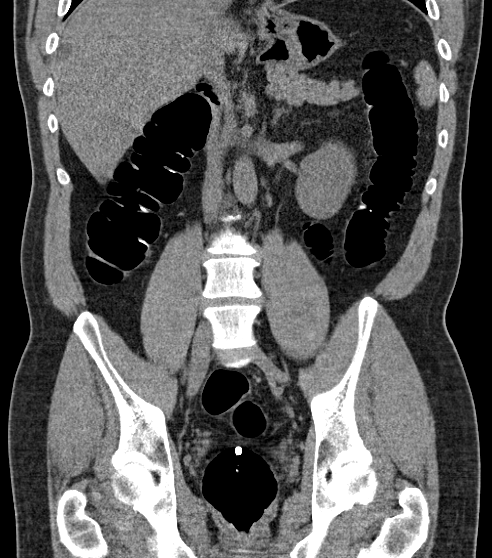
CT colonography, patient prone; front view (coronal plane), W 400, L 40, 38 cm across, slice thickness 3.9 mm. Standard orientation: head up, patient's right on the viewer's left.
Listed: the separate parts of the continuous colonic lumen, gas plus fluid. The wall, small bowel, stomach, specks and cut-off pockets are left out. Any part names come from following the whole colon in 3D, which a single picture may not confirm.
Boxes give (left top right bottom), outlines (x y x y ...) and points (x y), in pixels.
Colon lumen: 7 pieces.
Right colic (hepatic) flexure running into the ascending colon, on the patient's right, at outline (187 94 208 105 205 139 200 147 181 143 190 156 170 152 187 161 184 170 157 165 180 176 180 189 168 202 138 191 156 208 137 202 133 210 157 217 156 236 148 241 134 234 145 248 133 266 113 262 91 247 90 220 97 213 108 223 114 220 102 210 105 202 126 207 117 200 125 197 110 189 123 184 118 170 125 164 141 170 133 161 144 156 136 140 148 138 148 124 159 127 153 119 157 112): 3.4 cm wide, almost all gas. Ascending colon, on the patient's right, at outline (90 259 93 259 118 273 118 279 111 282 104 282 96 279 89 268 88 260): 1.3 cm wide, no fluid. Upper rectum or lowest sigmoid colon, near the midline, at (203 372 247 413): 2.5 cm wide, gas only. Rectum, near the midline, at outline (233 449 233 456 238 457 233 471 239 484 245 476 243 449 259 459 274 480 273 497 247 528 247 525 237 527 228 520 206 498 203 490 209 466 220 455): 3.1 cm wide, gas, with bright residue at its wall. Sigmoid colon, near the midline, at (236 403 263 434): 2.1 cm wide, gas-filled, no fluid. Descending colon near the left colic (splenic) flexure, on the patient's left, at outline (385 66 397 72 403 89 401 97 410 104 416 136 415 153 410 155 414 165 409 168 409 185 401 191 400 201 396 200 394 207 379 216 386 224 382 227 382 240 376 243 383 247 375 252 382 254 368 263 355 265 348 259 348 227 356 212 368 213 360 207 373 206 363 200 371 186 380 186 372 180 372 170 379 159 392 155 377 152 370 118 372 110 391 100 369 102 364 89 365 76): 3.3 cm wide, a trace of fluid. Left colic (splenic) flexure, on the patient's left, at (366 55 383 65): 0.6 cm wide, filled with gas.